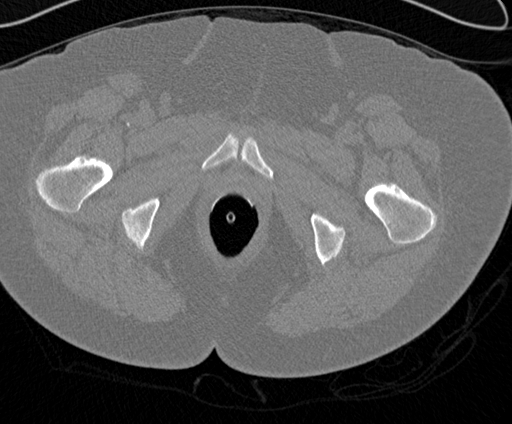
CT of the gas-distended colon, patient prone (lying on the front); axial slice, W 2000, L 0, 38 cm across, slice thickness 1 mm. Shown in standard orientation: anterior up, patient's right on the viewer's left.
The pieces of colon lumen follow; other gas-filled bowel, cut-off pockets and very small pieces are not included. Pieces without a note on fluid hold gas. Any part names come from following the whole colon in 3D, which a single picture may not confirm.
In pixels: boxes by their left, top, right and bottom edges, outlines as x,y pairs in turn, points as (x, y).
Level: about 17 cm below the top of the iliac crests. The open lumen of the colon shows in one place.
1. Rectum: (l=210, t=196, r=257, b=255); 3.4 cm wide; gas-filled; some tagged residue lies along the wall.